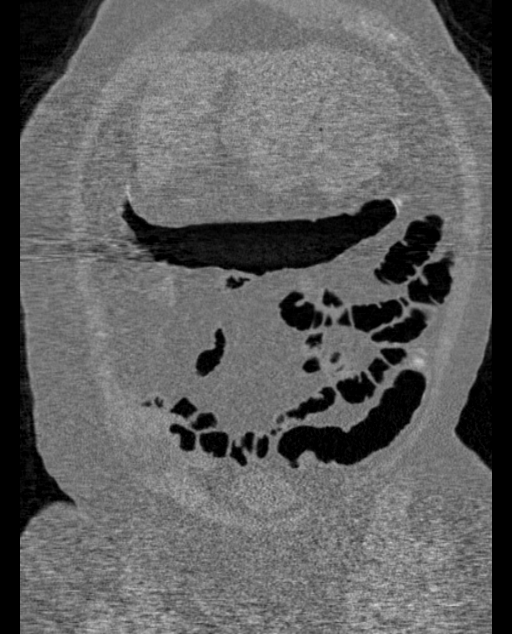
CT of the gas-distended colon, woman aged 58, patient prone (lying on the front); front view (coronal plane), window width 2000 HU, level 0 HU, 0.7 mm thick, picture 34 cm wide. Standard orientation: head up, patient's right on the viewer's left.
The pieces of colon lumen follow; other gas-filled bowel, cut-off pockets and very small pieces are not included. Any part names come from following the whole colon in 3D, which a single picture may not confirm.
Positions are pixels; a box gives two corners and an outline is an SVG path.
2 separate pieces of colon lumen.
1. Colonic loop, across the midline: outline M374 200H389L395 210L393 218L374 234L352 243L329 260L305 267L266 269L261 274L217 264L188 267L166 258L157 261L150 250L163 246L135 243L144 236L137 235L123 216L128 204L133 214L146 223L169 229L226 223H314L344 213L355 216Z; 3.3 cm wide; gas-filled; some tagged residue lies along the wall.
2. Colonic loop, on the patient's left: outline M409 370L422 376L424 388L408 422L386 445L352 463L337 462L334 458L325 462L311 449L303 450L294 462L279 451L280 440L294 428L334 427L348 433L381 404L384 393L396 386L401 373Z; 2.2 cm wide; filled with gas.